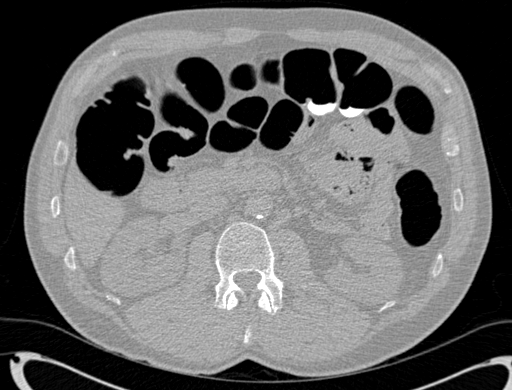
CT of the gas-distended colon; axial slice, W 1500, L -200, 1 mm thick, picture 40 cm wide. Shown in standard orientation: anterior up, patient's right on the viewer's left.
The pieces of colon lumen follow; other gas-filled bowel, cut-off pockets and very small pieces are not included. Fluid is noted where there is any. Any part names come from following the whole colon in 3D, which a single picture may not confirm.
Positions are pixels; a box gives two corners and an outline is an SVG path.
Position: supine, as the fluid layers on the posterior side.
Level: about 8 cm above the iliac crests. 7 separate pieces of colon lumen.
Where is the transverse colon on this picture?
Near the midline, x1=263 y1=61 x2=278 y2=82, 1.1 cm wide; on the patient's left, x1=283 y1=49 x2=337 y2=114, 3.5 cm wide, 10% of it is fluid, tagged bright, near 880 HU, up to 14 mm deep, fluid at x1=306 y1=97 x2=337 y2=114; on the patient's left, outline M337 49L354 51L365 57L353 73L354 76L370 63L380 66L391 82L389 95L356 115H344L339 110L345 85L338 75L334 57Z, 2.8 cm wide, 10% of it is fluid, contrast-tagged, about 990 HU, up to 9 mm deep, fluid at x1=339 y1=106 x2=365 y2=116; on the patient's left, x1=395 y1=87 x2=433 y2=133, 2.5 cm wide.
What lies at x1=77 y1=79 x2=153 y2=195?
Right colic (hepatic) flexure running into the ascending colon, 4.2 cm wide.
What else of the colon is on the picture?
Sigmoid colon, near the midline, x1=231 y1=65 x2=254 y2=89, 1.6 cm wide.
Descending colon, on the patient's left, x1=396 y1=170 x2=440 y2=245, 3.0 cm wide.